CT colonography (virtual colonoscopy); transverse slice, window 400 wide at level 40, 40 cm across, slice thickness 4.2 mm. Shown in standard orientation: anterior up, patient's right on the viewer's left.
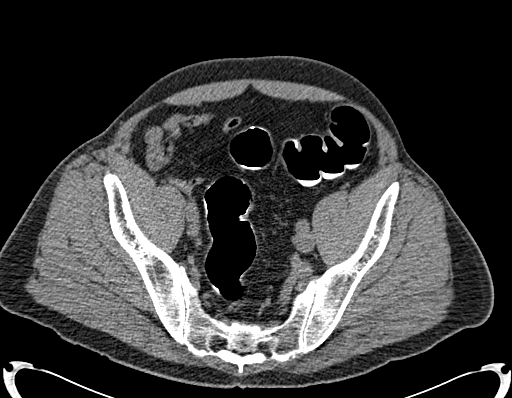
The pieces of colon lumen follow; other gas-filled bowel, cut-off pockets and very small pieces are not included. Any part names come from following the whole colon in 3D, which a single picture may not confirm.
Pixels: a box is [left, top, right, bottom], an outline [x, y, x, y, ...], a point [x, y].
Patient supine: fluid settles along the posterior wall.
Level: about 9 cm below the iliac crests. 3 separate pieces of colon lumen.
| Part | Side | Place | Width | Content |
| --- | --- | --- | --- | --- |
| sigmoid colon near the rectum | near the midline | [205, 178, 254, 294] | 3.2 cm | gas, with bright residue at its wall |
| sigmoid colon | near the midline | [231, 129, 269, 165] | 2.6 cm | gas-filled; some tagged residue lies along the wall |
| sigmoid colon | on the patient's left | outline [340, 108, 350, 108, 363, 119, 367, 139, 358, 146, 364, 149, 362, 156, 357, 162, 344, 162, 340, 175, 304, 185, 289, 168, 285, 155, 287, 145, 292, 143, 298, 154, 303, 152, 302, 140, 306, 137, 319, 138, 320, 150, 324, 154, 329, 152, 327, 137, 338, 148, 345, 146, 345, 142, 332, 130, 332, 127, 339, 125, 333, 113] | 2.6 cm | about 10% fluid, contrast-tagged, about 470 HU, fluid at [298, 169, 342, 185] |
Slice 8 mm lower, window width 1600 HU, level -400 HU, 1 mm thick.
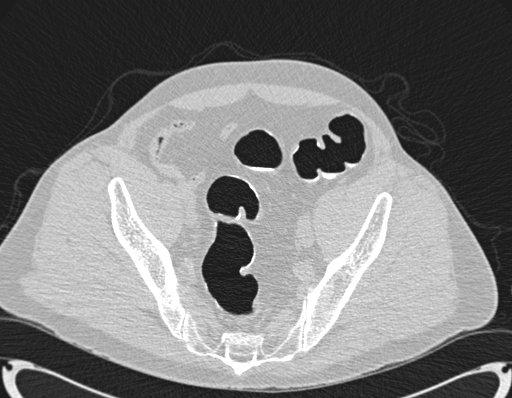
Colon lumen: 4 pieces.
| Part | Side | Place | Width | Content |
| --- | --- | --- | --- | --- |
| sigmoid colon near the rectum | near the midline | [202, 222, 257, 313] | 3.0 cm | gas-filled; some tagged residue lies along the wall |
| sigmoid colon | near the midline | [207, 176, 257, 218] | 2.7 cm | gas-filled; some tagged residue lies along the wall |
| sigmoid colon | near the midline | [235, 130, 281, 167] | 2.7 cm | gas, with bright residue at its wall |
| sigmoid colon | on the patient's left | outline [345, 115, 355, 118, 362, 126, 364, 148, 359, 159, 354, 162, 345, 160, 343, 170, 331, 178, 321, 176, 321, 168, 317, 167, 317, 179, 307, 181, 299, 174, 293, 157, 300, 147, 300, 142, 314, 139, 315, 145, 324, 150, 326, 145, 323, 136, 327, 135, 340, 144, 341, 137, 329, 128, 329, 124, 333, 119] | 2.1 cm | 5% of it is fluid, tagged (490 HU), up to 8 mm deep, fluid at [319, 169, 339, 178] |
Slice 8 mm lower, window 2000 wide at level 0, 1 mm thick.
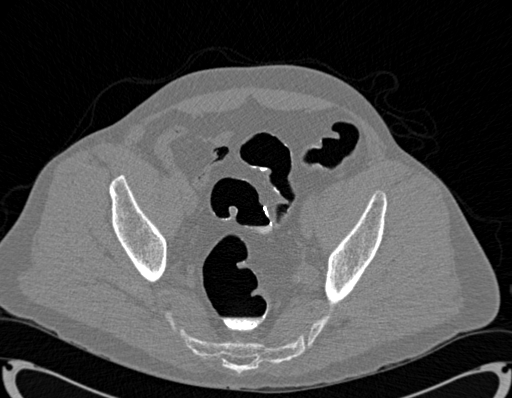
The open lumen of the colon shows in 4 places.
| Part | Side | Place | Width | Content |
| --- | --- | --- | --- | --- |
| sigmoid colon near the rectum | near the midline | [203, 236, 265, 330] | 3.4 cm | 15% of it is fluid, tagged bright, near 1160 HU, up to 13 mm deep, fluid at [222, 314, 265, 330] |
| sigmoid colon | near the midline | outline [225, 178, 244, 181, 255, 190, 257, 201, 262, 206, 262, 211, 270, 224, 268, 231, 259, 232, 244, 228, 237, 221, 239, 210, 232, 204, 227, 207, 228, 216, 216, 214, 211, 204, 212, 191, 214, 186] | 2.1 cm | about 10% fluid, tagged (350 HU), up to 7 mm deep, fluid at [243, 224, 270, 232] |
| sigmoid colon | near the midline | outline [261, 133, 275, 137, 288, 149, 290, 166, 286, 180, 293, 195, 291, 200, 282, 195, 272, 183, 270, 176, 272, 170, 268, 166, 251, 164, 241, 156, 241, 147, 255, 135] | 2.5 cm | gas-filled; some tagged residue lies along the wall |
| sigmoid colon | on the patient's left | outline [336, 123, 350, 124, 357, 130, 358, 136, 353, 148, 334, 166, 326, 166, 318, 161, 308, 162, 305, 159, 308, 151, 321, 149, 323, 139, 330, 138, 338, 140, 340, 138, 339, 132, 332, 129] | 1.8 cm | gas, with bright residue at its wall |